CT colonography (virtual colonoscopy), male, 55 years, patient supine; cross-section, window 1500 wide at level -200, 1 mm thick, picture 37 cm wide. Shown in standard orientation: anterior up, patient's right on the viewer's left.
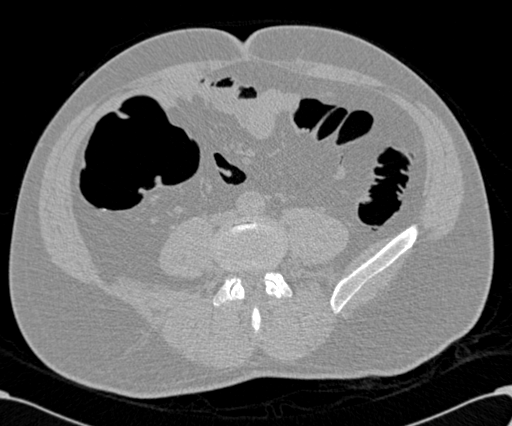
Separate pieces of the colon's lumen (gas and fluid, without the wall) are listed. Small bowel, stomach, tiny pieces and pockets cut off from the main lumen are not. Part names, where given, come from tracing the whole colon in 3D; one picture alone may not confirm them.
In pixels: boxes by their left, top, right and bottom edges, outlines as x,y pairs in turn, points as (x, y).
Level: about 1 cm below the top of the iliac crests. The open lumen of the colon shows in 2 places.
1. Cecum, on the patient's right: (l=80, t=96, r=198, b=209); 5.1 cm wide; filled with gas.
2. Junction of the sigmoid and descending colon, on the patient's left: outline (388,148,398,152,408,162,405,165,406,169,399,169,399,172,407,177,404,186,399,182,396,184,401,191,395,191,400,204,398,209,381,224,366,223,359,216,359,207,360,204,365,205,373,200,370,196,372,193,369,191,379,183,376,179,383,180,386,177,375,173,375,169,384,166,378,159); 1.8 cm wide; filled with gas.